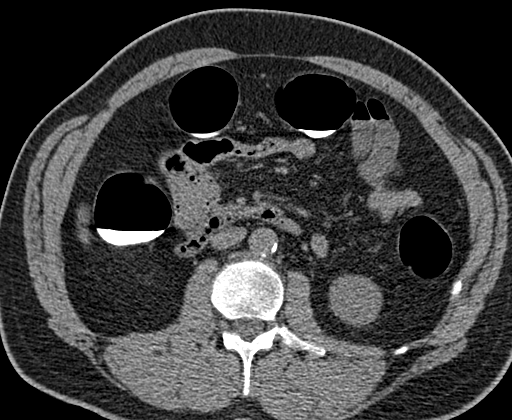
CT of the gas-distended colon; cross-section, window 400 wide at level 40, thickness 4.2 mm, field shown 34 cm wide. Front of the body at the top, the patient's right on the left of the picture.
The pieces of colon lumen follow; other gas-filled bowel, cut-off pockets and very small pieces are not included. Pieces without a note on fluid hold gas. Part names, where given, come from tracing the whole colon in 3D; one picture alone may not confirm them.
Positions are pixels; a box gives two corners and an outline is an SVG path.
Position: supine (face up), as the fluid layers on the back side.
Level: about 6 cm above the iliac crests. Colon lumen: 4 pieces.
1. Ascending colon, on the patient's right: x1=97 y1=174 x2=169 y2=244; 3.9 cm wide; 20% of it is fluid, contrast-tagged, about 980 HU, up to 13 mm deep, fluid at x1=99 y1=226 x2=162 y2=244.
2. Transverse colon, on the patient's right: x1=175 y1=68 x2=236 y2=131; 3.8 cm wide.
3. Transverse colon, on the patient's left: x1=280 y1=75 x2=353 y2=136; 3.9 cm wide; fluid fills about 5%, contrast-tagged, about 1190 HU, up to 7 mm deep, fluid at x1=300 y1=127 x2=333 y2=136.
4. Descending colon, on the patient's left: x1=401 y1=217 x2=450 y2=275; 2.8 cm wide.
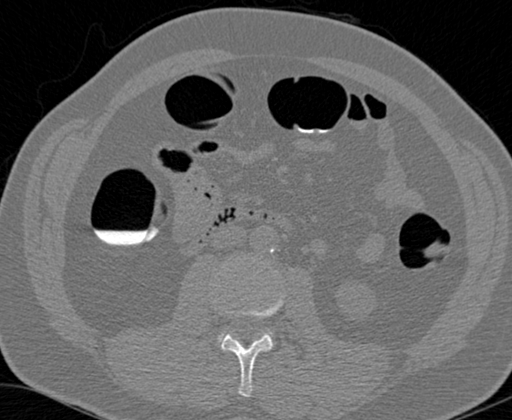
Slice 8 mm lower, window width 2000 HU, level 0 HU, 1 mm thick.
Colon lumen: 4 pieces.
1. Ascending colon, on the patient's right: x1=91 y1=170 x2=156 y2=244; 3.9 cm wide; about 20% fluid, contrast-tagged, about 1000 HU, up to 11 mm deep, fluid at x1=95 y1=228 x2=156 y2=244.
2. Transverse colon, on the patient's right: x1=165 y1=76 x2=231 y2=128; 3.1 cm wide.
3. Transverse colon, on the patient's left: x1=268 y1=77 x2=346 y2=133; 3.5 cm wide; 5% of it is fluid, tagged bright, near 660 HU, up to 6 mm deep, fluid at x1=297 y1=125 x2=327 y2=133.
4. Descending colon, on the patient's left: outline M417 214H423L433 219L442 230L447 232L449 238L447 242H442L437 237L425 247L418 249L428 261L421 266L410 267L404 264L401 259L400 252L404 247L400 244V233L406 221Z; 2.1 cm wide.
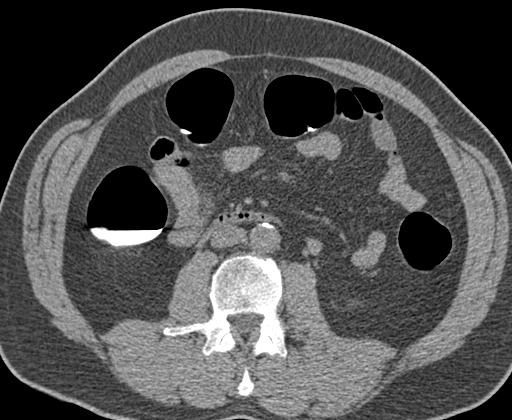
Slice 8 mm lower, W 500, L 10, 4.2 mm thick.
4 separate pieces of colon lumen.
1. Ascending colon, on the patient's right: x1=94 y1=167 x2=165 y2=245; 4.0 cm wide; 15% of it is fluid, contrast-tagged, about 1020 HU, up to 13 mm deep, fluid at x1=110 y1=227 x2=160 y2=245.
2. Transverse colon, on the patient's right: x1=167 y1=69 x2=232 y2=141; 3.8 cm wide.
3. Transverse colon, on the patient's left: x1=265 y1=76 x2=332 y2=135; 3.4 cm wide.
4. Descending colon, on the patient's left: x1=400 y1=213 x2=450 y2=267; 3.0 cm wide.